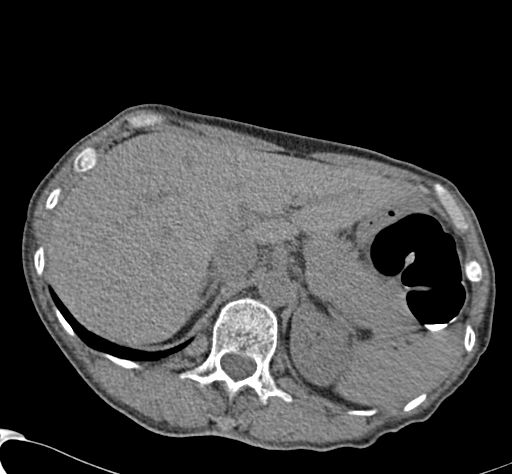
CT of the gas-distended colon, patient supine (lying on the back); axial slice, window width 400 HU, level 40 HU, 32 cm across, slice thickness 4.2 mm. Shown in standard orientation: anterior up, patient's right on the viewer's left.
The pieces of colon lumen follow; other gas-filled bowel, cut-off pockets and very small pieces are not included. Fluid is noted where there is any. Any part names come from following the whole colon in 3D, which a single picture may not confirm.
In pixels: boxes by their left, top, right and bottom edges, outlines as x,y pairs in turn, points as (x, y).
Height: about 10 cm above the iliac crests. The open lumen of the colon shows in one place.
1. Splenic flexure running into the transverse colon, on the patient's left: outline (412,216,433,219,453,242,463,299,456,313,446,321,422,321,409,305,410,293,451,288,442,283,404,283,404,273,417,259,414,249,403,256,401,266,392,272,384,271,374,259,377,237); 2.5 cm wide; gas-filled; some tagged residue lies along the wall.